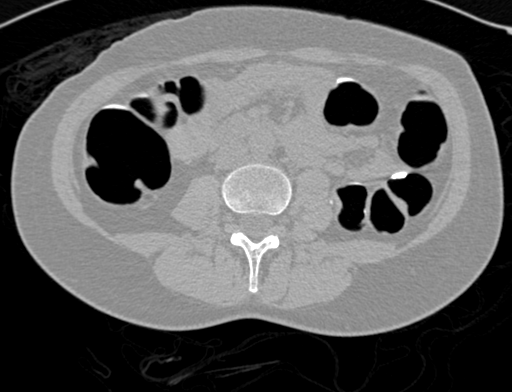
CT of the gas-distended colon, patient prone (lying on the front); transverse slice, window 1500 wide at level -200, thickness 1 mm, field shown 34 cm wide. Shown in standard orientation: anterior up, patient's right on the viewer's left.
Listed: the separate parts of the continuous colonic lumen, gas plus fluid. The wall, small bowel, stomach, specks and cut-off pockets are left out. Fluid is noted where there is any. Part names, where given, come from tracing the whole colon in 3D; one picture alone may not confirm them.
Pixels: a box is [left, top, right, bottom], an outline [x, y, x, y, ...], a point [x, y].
The slice lies about 1 cm above the top of the iliac crests. Colon lumen: 9 pieces.
1. Ascending colon, on the patient's right: [86, 110, 170, 203]; 4.1 cm wide; gas-filled; some tagged residue lies along the wall.
2. Ascending colon near the cecum, on the patient's right: [131, 94, 153, 119]; 0.9 cm wide; a trace of fluid.
3. Transverse colon, on the patient's right: [165, 103, 176, 126]; 0.6 cm wide.
4. Transverse colon, on the patient's right: [179, 77, 201, 113]; 1.4 cm wide.
5. Transverse colon, on the patient's left: [324, 78, 377, 125]; 2.6 cm wide; fluid fills about 5%, tagged bright, near 590 HU, up to 6 mm deep, fluid at [335, 78, 352, 86].
6. Sigmoid colon, on the patient's left: [338, 186, 366, 229]; 1.6 cm wide.
7. Sigmoid-descending junction, on the patient's left: [371, 190, 403, 232]; 1.8 cm wide.
8. Descending colon, on the patient's left: outline [409, 174, 418, 174, 422, 176, 426, 179, 431, 188, 428, 201, 418, 212, 412, 215, 409, 213, 409, 205, 407, 202, 398, 196, 388, 183, 390, 180, 404, 179]; 1.9 cm wide; gas, with bright residue at its wall.
9. Transverse colon, on the patient's left: [398, 102, 446, 166]; 2.7 cm wide.